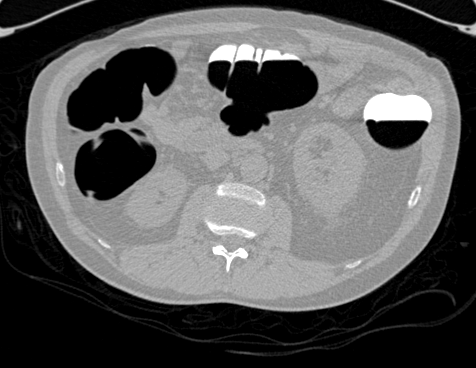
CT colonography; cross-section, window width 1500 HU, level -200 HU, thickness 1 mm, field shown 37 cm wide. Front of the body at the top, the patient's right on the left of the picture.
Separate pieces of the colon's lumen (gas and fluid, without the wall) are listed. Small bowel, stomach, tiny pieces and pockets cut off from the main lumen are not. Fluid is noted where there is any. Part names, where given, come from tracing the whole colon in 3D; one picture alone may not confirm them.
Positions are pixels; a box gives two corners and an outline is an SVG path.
The fluid lies against the anterior wall of the bowel, so the patient is prone (lying on the front).
Level: about 7 cm above the iliac crests. 4 separate pieces of colon lumen.
1. Colonic loop, on the patient's right: outline M144 47L162 50L171 57L175 66L171 82L154 95L145 81L140 93L141 108L131 120L121 121L116 115L113 121H104L90 130L71 124L68 101L81 83L94 71L105 70L119 53Z; 3.8 cm wide.
2. Colonic loop, on the patient's right: x1=75 y1=130 x2=155 y2=199; 3.9 cm wide.
3. Colonic loop, near the midline: outline M242 44L298 57L313 73L317 84L315 93L303 104L267 111V123L236 135L221 118L222 110L231 106L233 99L226 94V85L222 90L210 81L209 58L220 46Z; 5.0 cm wide; 20% of it is fluid, tagged bright, near 830 HU, up to 16 mm deep, fluid at x1=209 y1=44 x2=299 y2=63.
4. Colonic loop, on the patient's left: x1=365 y1=93 x2=429 y2=147; 4.1 cm wide; 60% of it is fluid, tagged (980 HU), up to 24 mm deep, fluid at x1=365 y1=93 x2=429 y2=123.